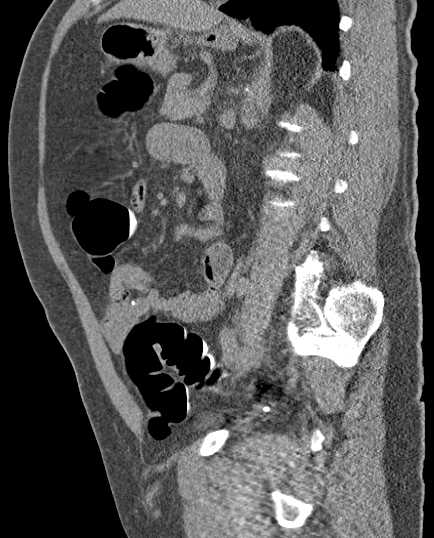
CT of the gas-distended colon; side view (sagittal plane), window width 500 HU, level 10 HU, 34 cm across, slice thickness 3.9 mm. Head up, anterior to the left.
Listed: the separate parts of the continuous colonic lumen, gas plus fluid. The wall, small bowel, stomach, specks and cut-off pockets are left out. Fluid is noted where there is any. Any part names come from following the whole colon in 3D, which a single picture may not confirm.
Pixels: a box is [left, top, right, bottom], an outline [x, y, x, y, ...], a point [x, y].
Position: supine (face up), as the fluid layers on the posterior side.
The plane lies 4 cm left of the midline. 4 separate pieces of colon lumen.
| Part | Place | Width | Content |
| --- | --- | --- | --- |
| transverse colon | [69, 194, 84, 211] | 1.0 cm | gas |
| transverse colon | [73, 200, 136, 252] | 3.7 cm | 5% of it is fluid, contrast-tagged, about 320 HU, up to 8 mm deep, fluid at [127, 211, 136, 235] |
| transverse colon near the splenic flexure | outline [124, 69, 131, 71, 135, 76, 146, 77, 150, 83, 149, 90, 139, 99, 138, 104, 134, 107, 124, 107, 114, 113, 111, 111, 108, 112, 102, 106, 101, 95, 107, 96, 109, 94, 105, 89, 121, 80, 120, 72] | 2.2 cm | gas |
| sigmoid colon | outline [147, 322, 179, 326, 183, 342, 189, 334, 197, 336, 206, 344, 214, 362, 201, 378, 188, 383, 188, 374, 181, 374, 177, 363, 167, 363, 170, 358, 163, 357, 160, 342, 155, 340, 150, 344, 160, 368, 141, 374, 148, 377, 165, 374, 171, 379, 153, 394, 164, 394, 178, 385, 184, 388, 184, 415, 177, 421, 166, 422, 168, 431, 162, 438, 153, 435, 151, 422, 161, 419, 163, 413, 148, 401, 135, 381, 125, 354, 129, 336] | 2.5 cm | under 5% fluid, tagged bright, near 490 HU, fluid at [200, 344, 214, 366] |